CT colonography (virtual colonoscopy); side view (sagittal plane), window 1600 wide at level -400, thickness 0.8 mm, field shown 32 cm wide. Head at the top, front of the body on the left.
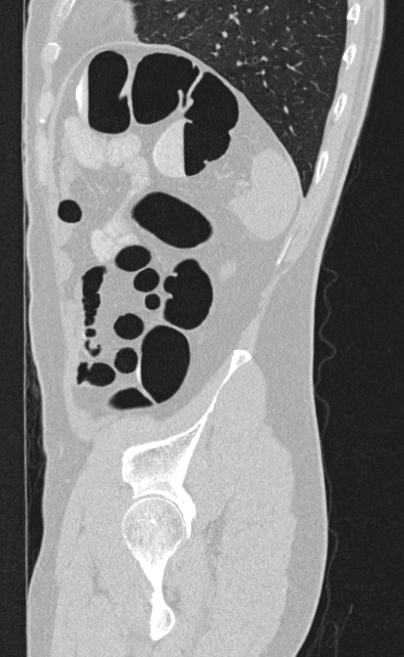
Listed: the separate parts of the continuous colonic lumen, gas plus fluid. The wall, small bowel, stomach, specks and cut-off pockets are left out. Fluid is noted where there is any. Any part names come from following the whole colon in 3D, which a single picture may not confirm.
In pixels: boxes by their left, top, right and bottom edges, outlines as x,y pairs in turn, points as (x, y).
Position: prone (face down), as the fluid layers on the anterior side.
The plane lies 9 cm left of the midline. 7 separate pieces of colon lumen.
1. Loop of colon: (l=75, t=51, r=129, b=132); 3.3 cm wide; 15% of it is fluid, tagged (220 HU), up to 11 mm deep, fluid at (l=75, t=68, r=88, b=122).
2. Loop of colon: (l=111, t=388, r=151, b=407); 1.4 cm wide.
3. Loop of colon: (l=132, t=53, r=198, b=123); 3.6 cm wide.
4. Loop of colon: outline (157,192,188,205,207,221,210,232,204,241,191,247,177,247,163,241,139,223,133,216,135,207,148,194); 3.4 cm wide.
5. Loop of colon: (l=141, t=325, r=189, b=402); 3.7 cm wide; gas, with bright residue at its wall.
6. Loop of colon: outline (205,73,216,77,236,101,237,118,227,131,227,147,219,157,204,159,204,166,193,174,165,175,152,160,154,146,175,123,193,123,185,114,194,103,192,92); 3.8 cm wide; 25% of it is fluid, near 140 HU, up to 27 mm deep, fluid at (l=152, t=122, r=185, b=175).
7. Loop of colon: (l=164, t=260, r=211, b=329); 3.1 cm wide.